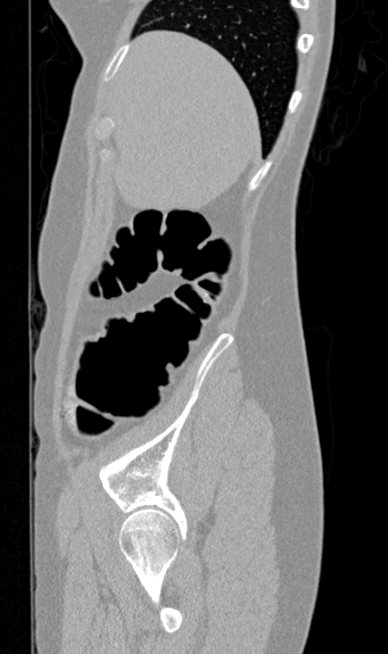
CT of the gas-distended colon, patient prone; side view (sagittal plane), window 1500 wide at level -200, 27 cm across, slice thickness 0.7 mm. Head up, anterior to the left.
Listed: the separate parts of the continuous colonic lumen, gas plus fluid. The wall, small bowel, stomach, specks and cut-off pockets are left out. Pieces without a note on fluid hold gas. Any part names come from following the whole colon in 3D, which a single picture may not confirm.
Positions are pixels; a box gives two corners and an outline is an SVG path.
The plane lies 11 cm right of the midline. Colon lumen: 4 pieces.
1. Cecum near the ascending colon: outline M185 284L209 306V312L198 318L199 331L187 341L183 360L176 366L171 362L164 366L167 383L157 386L156 404L141 415H115L80 397H68L71 384L76 383L86 343L104 338L111 320L123 318L132 323L138 313H153L155 305L165 298L194 314L175 294Z; 5.5 cm wide; under 5% fluid, up to 8 mm deep, fluid at x1=68 y1=384 x2=78 y2=399.
2. Cecum: outline M74 405L100 415L104 419L109 420L112 423L109 427L99 432L95 433L83 431L79 428L77 421L74 422V426L70 422L69 407Z; 1.5 cm wide; about 20% fluid, near 200 HU, up to 7 mm deep, fluid at x1=69 y1=405 x2=78 y2=426.
3. Right colic (hepatic) flexure: outline M145 210L161 214L160 235L168 229L166 220L172 210L201 215L210 232L196 248L201 250L209 241L222 240L230 254L226 270L184 278L182 267L165 269L163 251L157 248L155 270L149 271L144 281H137L128 291L116 275L121 292L106 298L99 275L105 263L112 266L115 262L111 251L120 247L117 233L127 227L132 237L135 217Z; 2.7 cm wide.
4. Ascending colon near the cecum: x1=199 y1=280 x2=219 y2=294; 0.7 cm wide.